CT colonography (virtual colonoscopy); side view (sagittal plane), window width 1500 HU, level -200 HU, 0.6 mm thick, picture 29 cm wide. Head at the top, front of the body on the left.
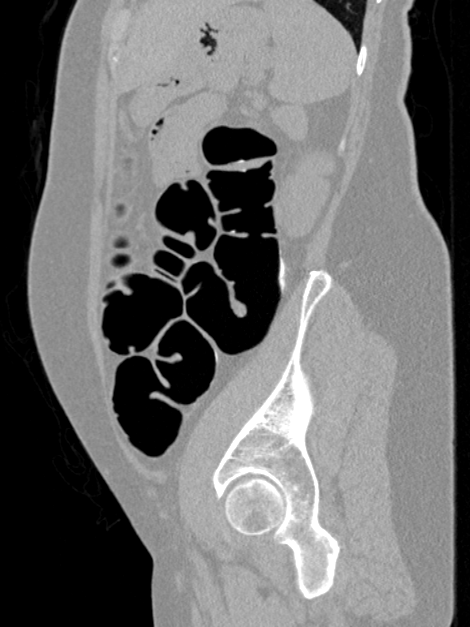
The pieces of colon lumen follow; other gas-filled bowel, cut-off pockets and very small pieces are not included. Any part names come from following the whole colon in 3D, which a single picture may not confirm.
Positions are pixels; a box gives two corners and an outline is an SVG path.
Position: supine (lying on the back), as the fluid layers on the posterior side.
The plane lies 8 cm left of the midline. Colon lumen: 7 pieces.
1. Colon: outline M135 274L161 280L177 289L182 301L181 313L169 318L142 350L136 351L134 345L129 344L127 354H119L110 348V339L104 334V312L109 304L104 299L116 291L124 296L132 295L134 291L128 278Z; 3.0 cm wide; filled with gas.
2. Colon: outline M180 321L189 323L209 344L214 357L213 373L206 389L189 403L177 402L159 390L149 392V399L163 401L181 416L174 440L162 453L149 455L132 444L118 420L113 400L116 373L127 358L144 357L160 384L169 388L171 385L156 361L174 364L183 359L178 351L168 356L159 354L163 336Z; 3.1 cm wide; filled with gas.
3. Colon: outline M160 250L162 252L170 253L180 259L182 262V266L181 270L177 275L170 273L168 270L156 264L154 257Z; 1.0 cm wide; no fluid.
4. Colon: outline M190 180L198 182L201 186L214 215H209L206 222L215 229V234L203 249L197 247L196 233L193 230L181 234L163 225L156 214L157 203L169 186L178 184L179 188L186 192L189 189L187 182Z; 2.5 cm wide; gas-filled, no fluid.
5. Colon: x1=164 y1=237 x2=193 y2=257; 0.7 cm wide; filled with gas.
6. Colon: outline M267 162L271 166L267 178L274 187L270 200L263 206L271 207L275 232L263 231L259 235L280 242L277 248L284 263V287L278 292L279 299L260 341L229 354L187 312V300L202 283L185 292L182 282L195 263H208L225 284L231 311L237 318L246 316L247 305L236 298V282L225 277L214 252L222 235L246 239L249 233L235 228L225 230L222 216L237 214L242 209L237 206L220 210V201L210 188L207 175L210 171L246 172Z; 3.3 cm wide; under 5% fluid, tagged (410 HU), up to 5 mm deep, fluid at x1=277 y1=255 x2=284 y2=291.
7. Colon: x1=203 y1=126 x2=275 y2=163; 2.2 cm wide; no fluid.